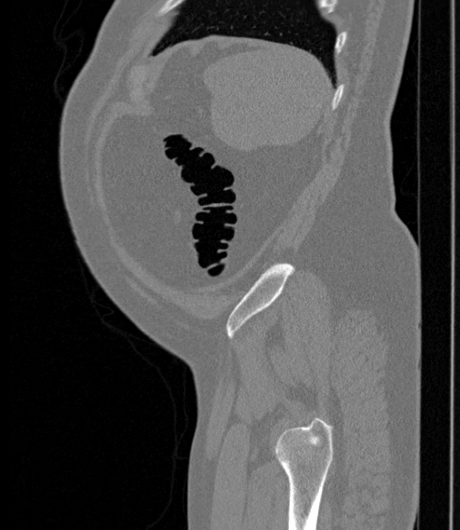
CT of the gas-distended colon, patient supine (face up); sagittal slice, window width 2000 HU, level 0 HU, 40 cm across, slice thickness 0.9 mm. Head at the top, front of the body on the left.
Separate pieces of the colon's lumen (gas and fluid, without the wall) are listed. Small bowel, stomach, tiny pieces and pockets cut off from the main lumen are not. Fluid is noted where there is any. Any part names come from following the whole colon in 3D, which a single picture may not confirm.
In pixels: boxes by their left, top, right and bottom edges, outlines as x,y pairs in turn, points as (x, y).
The plane lies 13 cm left of the midline. 3 separate pieces of colon lumen.
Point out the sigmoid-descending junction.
Descending colon near the sigmoid colon, (l=193, t=206, r=236, b=266), 2.1 cm wide; (l=209, t=265, r=223, b=275), 0.7 cm wide.
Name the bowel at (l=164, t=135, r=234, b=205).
Descending colon, 2.2 cm wide.